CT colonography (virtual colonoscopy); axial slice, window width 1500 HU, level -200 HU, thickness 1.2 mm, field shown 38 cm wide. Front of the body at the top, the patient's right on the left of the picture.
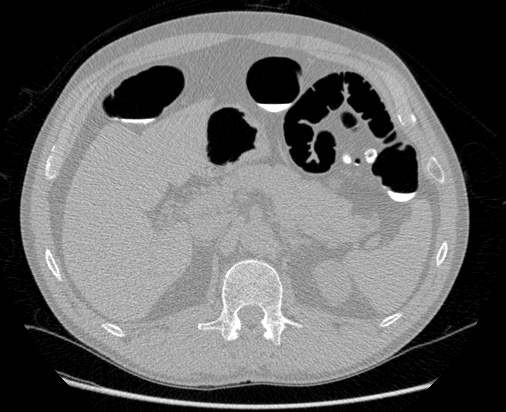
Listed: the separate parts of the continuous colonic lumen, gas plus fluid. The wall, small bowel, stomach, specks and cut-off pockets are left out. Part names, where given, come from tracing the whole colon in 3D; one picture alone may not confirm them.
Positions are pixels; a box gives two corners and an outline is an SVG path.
The fluid lies against the posterior wall of the bowel, so the patient is supine (face up).
Height: about 12 cm above the iliac crests. Colon lumen: 3 pieces.
1. Transverse colon, on the patient's right: x1=103 y1=66 x2=183 y2=122; 3.5 cm wide; about 5% fluid, tagged (620 HU), up to 6 mm deep, fluid at x1=112 y1=115 x2=153 y2=122.
2. Transverse colon, near the midline: x1=247 y1=57 x2=299 y2=111; 3.6 cm wide; about 10% fluid, tagged bright, near 1290 HU, up to 7 mm deep, fluid at x1=258 y1=103 x2=288 y2=111.
3. Descending colon near the left colic (splenic) flexure, on the patient's left: x1=372 y1=143 x2=417 y2=200; 2.7 cm wide; fluid fills about 10%, tagged (1220 HU), up to 11 mm deep, fluid at x1=387 y1=186 x2=414 y2=200.